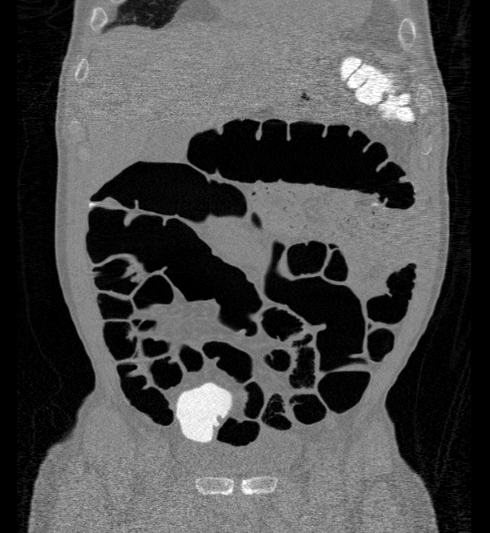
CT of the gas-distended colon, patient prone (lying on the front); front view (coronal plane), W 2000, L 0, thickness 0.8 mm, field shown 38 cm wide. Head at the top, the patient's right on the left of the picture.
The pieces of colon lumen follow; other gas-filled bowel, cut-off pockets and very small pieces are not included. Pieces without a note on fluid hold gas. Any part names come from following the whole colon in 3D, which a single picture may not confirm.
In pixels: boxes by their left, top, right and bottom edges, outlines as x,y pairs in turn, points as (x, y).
7 separate pieces of colon lumen.
Loop of colon, on the patient's right, at outline (97,207,123,210,125,227,140,215,158,216,163,226,172,218,188,226,213,256,237,268,252,283,261,303,247,314,255,324,254,334,247,335,246,328,235,329,222,322,221,305,215,298,187,300,164,273,167,265,148,271,134,253,128,252,111,253,93,261,87,248,87,234,89,214): 3.7 cm wide. Loop of colon, on the patient's right, at outline (136,162,190,166,209,184,224,183,238,190,245,211,221,215,209,212,196,221,178,213,142,209,136,198,131,208,110,195,91,200,106,183): 4.0 cm wide. Loop of colon, on the patient's right, at (l=176, t=383, r=232, b=442): 3.1 cm wide, fluid-filled, almost no gas, tagged (870 HU). Loop of colon, across the midline, at outline (246,119,259,122,257,141,263,123,272,119,286,124,287,141,296,122,324,126,322,138,329,126,347,126,349,138,359,131,369,140,363,153,375,142,384,147,387,157,374,170,388,162,398,166,404,174,397,181,409,183,413,202,390,207,389,198,380,200,377,191,281,177,239,181,216,167,208,173,188,159,197,134,221,135,226,123): 4.0 cm wide, gas, with bright residue at its wall. Loop of colon, on the patient's left, at outline (276,243,283,246,274,267,280,278,291,282,319,277,348,288,358,299,364,323,361,352,347,357,363,361,320,369,317,335,327,324,312,324,286,303,276,302,266,294,266,278): 3.3 cm wide. Loop of colon, on the patient's left, at (l=318, t=371, r=369, b=412): 2.9 cm wide. Loop of colon, on the patient's left, at outline (349,56,359,58,377,70,395,74,398,81,392,83,397,87,394,94,409,94,409,101,405,105,412,110,414,120,384,118,377,104,368,105,359,101,355,89,350,88,340,77,340,64): 2.8 cm wide, fluid-filled, almost no gas, tagged bright, near 880 HU.